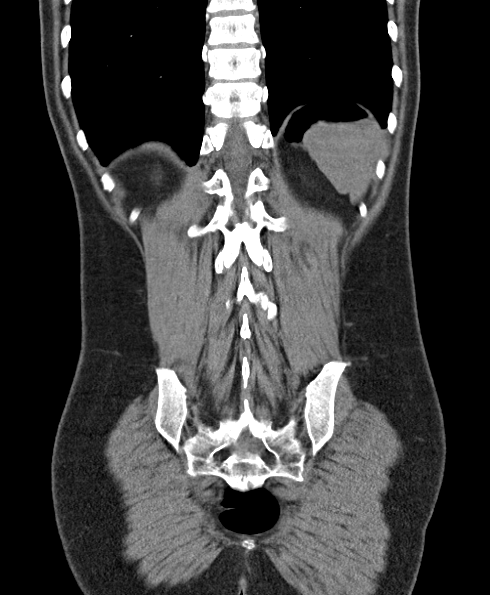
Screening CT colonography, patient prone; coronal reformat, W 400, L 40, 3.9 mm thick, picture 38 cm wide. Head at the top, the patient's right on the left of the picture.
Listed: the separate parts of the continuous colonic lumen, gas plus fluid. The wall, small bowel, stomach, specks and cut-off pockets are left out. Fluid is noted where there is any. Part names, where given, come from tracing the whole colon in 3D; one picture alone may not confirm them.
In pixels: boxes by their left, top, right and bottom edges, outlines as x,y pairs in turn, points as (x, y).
Colon lumen: one piece.
1. Rectum, near the midline: (l=223, t=493, r=275, b=532); 2.7 cm wide.